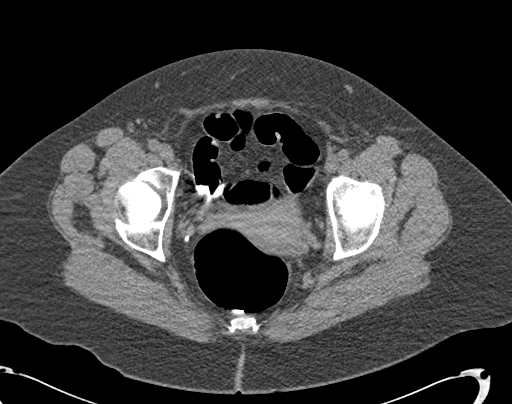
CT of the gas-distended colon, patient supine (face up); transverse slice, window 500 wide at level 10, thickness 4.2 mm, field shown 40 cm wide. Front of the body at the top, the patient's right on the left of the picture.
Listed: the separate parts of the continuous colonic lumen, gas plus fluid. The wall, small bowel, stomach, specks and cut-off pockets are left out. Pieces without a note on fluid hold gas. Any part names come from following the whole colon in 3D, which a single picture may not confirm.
In pixels: boxes by their left, top, right and bottom edges, outlines as x,y pairs in turn, points as (x, y).
The slice lies about 13 cm below the top of the iliac crests. The open lumen of the colon shows in one place.
1. Rectum, near the midline: (l=196, t=232, r=286, b=311); 5.2 cm wide; gas-filled; some tagged residue lies along the wall.
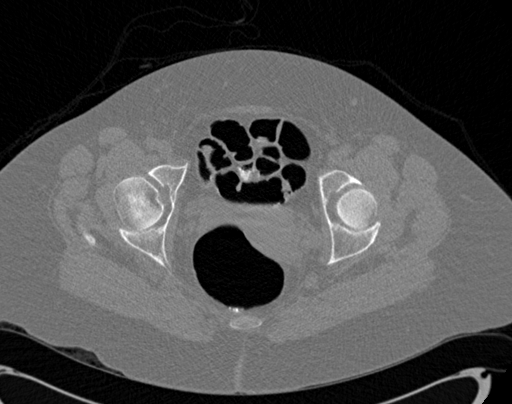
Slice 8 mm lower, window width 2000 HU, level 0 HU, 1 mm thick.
The open lumen of the colon shows in one place.
1. Rectum, near the midline: (l=193, t=227, r=283, b=307); 5.0 cm wide.
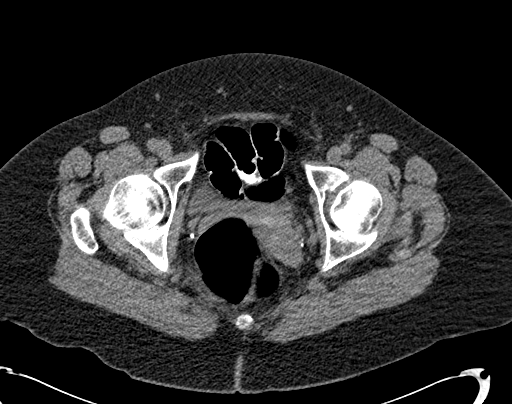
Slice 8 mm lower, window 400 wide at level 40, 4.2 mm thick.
Colon lumen: 2 pieces.
1. Rectum, near the midline: (l=196, t=222, r=252, b=300); 4.2 cm wide.
2. Rectum, near the midline: (l=262, t=271, r=275, b=290); 0.9 cm wide.